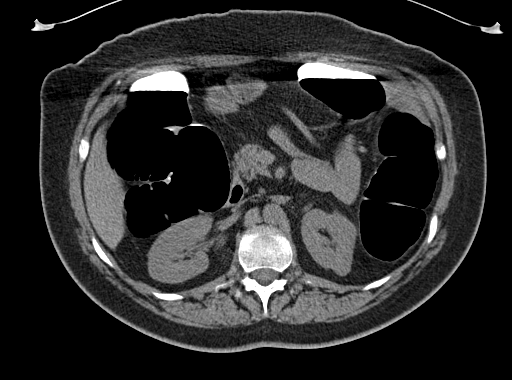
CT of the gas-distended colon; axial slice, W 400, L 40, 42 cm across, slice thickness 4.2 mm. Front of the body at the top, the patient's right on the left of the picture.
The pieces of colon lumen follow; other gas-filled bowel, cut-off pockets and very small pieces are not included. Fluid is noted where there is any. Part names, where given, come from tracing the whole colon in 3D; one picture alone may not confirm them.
Positions are pixels; a box gives two corners and an outline is an SVG path.
Patient prone (face down): fluid settles along the front wall.
The slice lies about 12 cm above the top of the iliac crests. Colon lumen: 4 pieces.
1. Transverse colon running into the hepatic flexure, on the patient's right: outline M160 72H176L185 79L184 102L190 121L158 128L169 131L172 137L188 127H202L212 133L224 154L228 188L223 203L214 209L195 206L193 213L174 221L162 211L167 225L139 235L129 225L127 195L145 185L150 192L155 183L169 186L175 172L171 169L157 179H151V172L144 179L141 174L136 178V171L132 178L123 176L117 170L119 162L113 165L110 157L111 133L119 118L135 103L130 89L133 83Z; 4.4 cm wide; about 10% fluid, tagged bright, near 730 HU, up to 18 mm deep, fluid at x1=130 y1=72 x2=187 y2=93.
2. Transverse colon, on the patient's left: outline M317 63L374 77L382 89L383 103L357 117L353 115L358 111L352 105L341 110L334 108L301 82L300 68L305 64Z; 3.1 cm wide; about 30% fluid, tagged bright, near 800 HU, up to 16 mm deep, fluid at x1=300 y1=63 x2=374 y2=81.
3. Descending colon, on the patient's left: x1=361 y1=201 x2=423 y2=258; 4.1 cm wide.
4. Descending colon near the splenic flexure, on the patient's left: x1=366 y1=114 x2=436 y2=207; 3.9 cm wide.